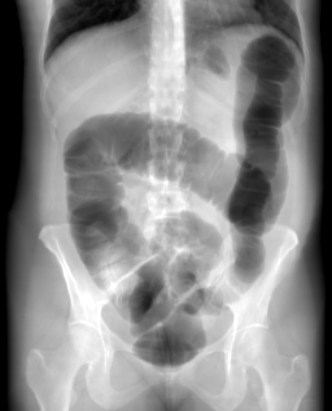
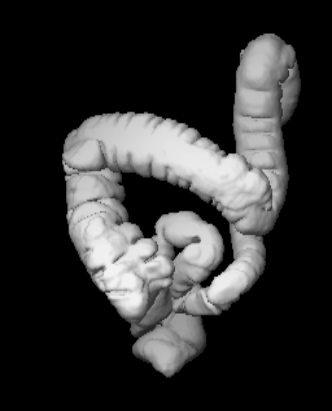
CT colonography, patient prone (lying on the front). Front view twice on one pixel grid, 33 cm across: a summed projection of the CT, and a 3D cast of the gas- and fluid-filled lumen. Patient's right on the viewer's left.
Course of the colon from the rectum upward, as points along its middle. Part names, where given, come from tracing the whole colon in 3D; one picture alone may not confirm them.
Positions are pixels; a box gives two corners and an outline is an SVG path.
Rectum: (x=168, y=369), (x=180, y=352), (x=175, y=326), (x=163, y=312).
Upper rectum or lowest sigmoid colon: (x=163, y=312), (x=156, y=302), (x=161, y=266).
Sigmoid colon: (x=161, y=266), (x=166, y=229), (x=200, y=233), (x=203, y=260), (x=181, y=277), (x=189, y=300), (x=205, y=297), (x=224, y=290), (x=237, y=275).
Sigmoid-descending junction: (x=237, y=275), (x=249, y=258), (x=244, y=234), (x=242, y=220).
Descending colon: (x=242, y=220), (x=251, y=185), (x=261, y=148), (x=267, y=113), (x=281, y=81), (x=273, y=63).
Left colic (splenic) flexure: (x=273, y=63), (x=265, y=51), (x=254, y=84).
Transverse colon: (x=254, y=84), (x=257, y=121), (x=261, y=161), (x=261, y=199), (x=251, y=217), (x=231, y=187), (x=199, y=166), (x=164, y=149), (x=137, y=143).
Right colic (hepatic) flexure: (x=137, y=143), (x=102, y=139), (x=85, y=158).
Ascending colon: (x=85, y=158), (x=94, y=193), (x=95, y=226), (x=111, y=252), (x=120, y=256).
Cecum-ascending junction: (x=120, y=256), (x=146, y=279).
Cecum: (x=146, y=279), (x=129, y=304).
Length along the centre, lowest rectum to cecum: 144 cm. Gas 1,860 mL, fluid 110 mL. Widest in the transverse colon, 4.9 cm. Above the top of the iliac crests, the splenic flexure rises 17 cm and the hepatic flexure 8 cm.